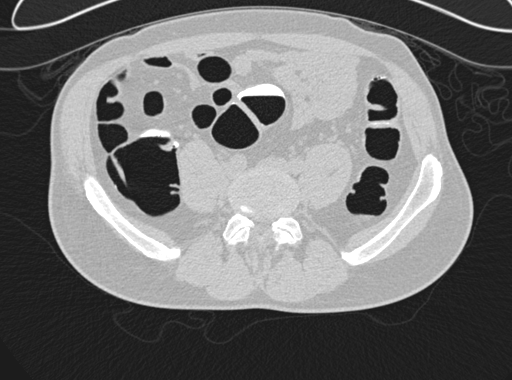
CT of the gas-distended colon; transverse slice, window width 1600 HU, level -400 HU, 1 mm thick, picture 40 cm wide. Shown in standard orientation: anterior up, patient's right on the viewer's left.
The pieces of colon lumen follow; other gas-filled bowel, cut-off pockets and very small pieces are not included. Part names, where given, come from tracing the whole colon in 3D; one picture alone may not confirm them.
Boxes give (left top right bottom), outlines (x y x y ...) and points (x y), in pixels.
Patient prone (face down): fluid settles along the anterior wall.
Level: about 1 cm below the top of the iliac crests. 6 separate pieces of colon lumen.
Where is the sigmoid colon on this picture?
Near the midline, (212 105 257 148), 2.8 cm wide, filled with gas; near the midline, (240 84 284 124), 2.6 cm wide, about 35% fluid, tagged bright, near 1110 HU, up to 11 mm deep, fluid at (240 84 282 97); on the patient's left, (367 80 396 120), 1.7 cm wide, gas-filled; some tagged residue lies along the wall.
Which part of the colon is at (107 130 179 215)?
Cecum, 3.7 cm wide, 5% of it is fluid, tagged (730 HU), up to 7 mm deep, fluid at (141 130 168 138).
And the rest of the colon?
Junction of the sigmoid and descending colon, on the patient's left, (346 167 387 214), 2.0 cm wide, gas-filled, no fluid.
Junction of the sigmoid and descending colon, on the patient's left, (366 128 398 159), 2.3 cm wide, filled with gas.
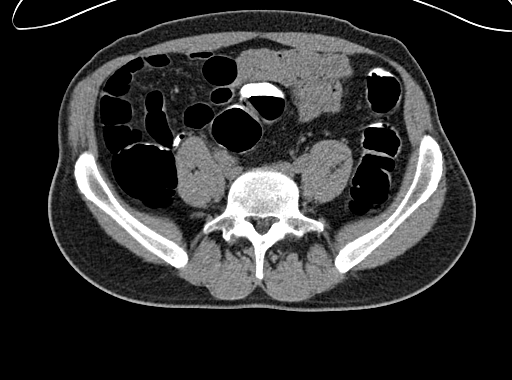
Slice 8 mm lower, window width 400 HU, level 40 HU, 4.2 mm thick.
Colon lumen: 7 pieces.
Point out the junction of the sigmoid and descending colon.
On the patient's left, outline (367 156 386 158 393 162 391 169 375 163 371 165 372 168 375 168 386 176 387 189 380 189 378 191 380 195 386 196 381 201 368 202 354 197 351 193 352 189 359 191 362 189 362 186 358 182 354 183 353 180), 1.8 cm wide, filled with gas; descending colon near the sigmoid colon, on the patient's left, (351 203 365 211), 0.6 cm wide, no fluid; on the patient's left, (364 128 398 154), 1.6 cm wide, filled with gas.
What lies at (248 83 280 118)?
Sigmoid colon, 2.0 cm wide, fluid fills about 45%, tagged bright, near 1100 HU, up to 12 mm deep, fluid at (248 83 278 98).
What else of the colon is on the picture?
Cecum, on the patient's right, (113 145 175 204), 3.8 cm wide, no fluid.
Sigmoid colon, near the midline, (214 109 260 150), 3.0 cm wide, gas-filled; some tagged residue lies along the wall.
Sigmoid colon, on the patient's left, (369 72 398 111), 2.1 cm wide, 10% of it is fluid, tagged (510 HU), up to 5 mm deep, fluid at (378 72 391 78).
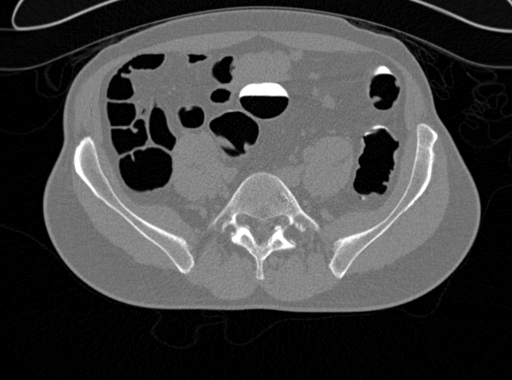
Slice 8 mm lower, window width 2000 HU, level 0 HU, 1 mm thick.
5 separate pieces of colon lumen.
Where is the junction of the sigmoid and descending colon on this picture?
On the patient's left, (354 129 397 193), 2.4 cm wide, gas, with bright residue at its wall.
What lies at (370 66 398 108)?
Sigmoid colon, 1.7 cm wide, about 15% fluid, tagged bright, near 1120 HU, up to 9 mm deep, fluid at (374 66 391 76).
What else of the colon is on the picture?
Cecum, on the patient's right, (120 148 171 190), 2.9 cm wide, no fluid.
Sigmoid colon, near the midline, outline (232 112 244 114 257 126 257 135 253 143 245 140 242 144 243 152 235 155 228 153 224 149 237 151 236 147 224 135 217 134 210 127 210 123 214 119), 2.3 cm wide, no fluid.
Sigmoid colon, near the midline, (239 82 287 117), 2.8 cm wide, 45% of it is fluid, tagged (1130 HU), up to 13 mm deep, fluid at (239 82 287 98).